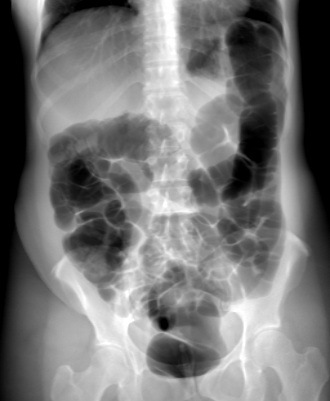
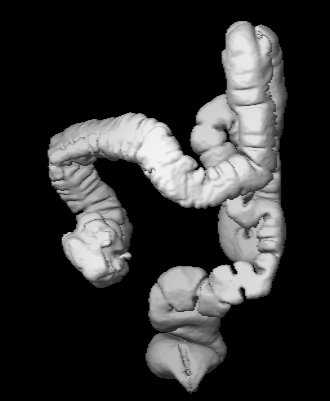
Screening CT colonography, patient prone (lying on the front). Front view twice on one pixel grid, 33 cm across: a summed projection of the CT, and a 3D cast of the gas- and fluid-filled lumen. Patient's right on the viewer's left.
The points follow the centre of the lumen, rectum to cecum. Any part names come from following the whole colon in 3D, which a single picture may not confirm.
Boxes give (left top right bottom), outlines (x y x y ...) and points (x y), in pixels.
Rectum: (184 383) -> (171 359) -> (181 354) -> (199 345).
Rectosigmoid region: (199 345) -> (193 321) -> (164 309).
Sigmoid colon: (164 309) -> (184 285) -> (215 300) -> (235 282) -> (267 273) -> (273 240) -> (261 208) -> (234 200) -> (228 170) -> (204 142) -> (224 111) -> (251 138) -> (269 168) -> (266 208).
Junction of the sigmoid and descending colon: (266 208) -> (261 244) -> (235 239) -> (233 220).
Descending colon: (233 220) -> (247 186) -> (255 148) -> (266 114) -> (263 80) -> (251 46).
Splenic flexure: (251 46) -> (243 38) -> (248 74).
Transverse colon: (248 74) -> (256 108) -> (259 145) -> (247 177) -> (213 190) -> (176 187) -> (162 152) -> (136 140) -> (114 140).
Right colic (hepatic) flexure: (114 140) -> (79 143) -> (60 161).
Ascending colon: (60 161) -> (82 190) -> (108 219) -> (112 237).
Cecum-ascending junction: (112 237) -> (93 248).
Cecum: (93 248) -> (91 256) -> (96 263).
Centerline length 165 cm. Gas 1,670 mL, fluid 30 mL. Widest in the descending colon, 3.9 cm. The splenic flexure is 19 cm and the hepatic flexure 8 cm above the top of the iliac crests. The sigmoid colon loops up to 12 cm above the top of the iliac crests.